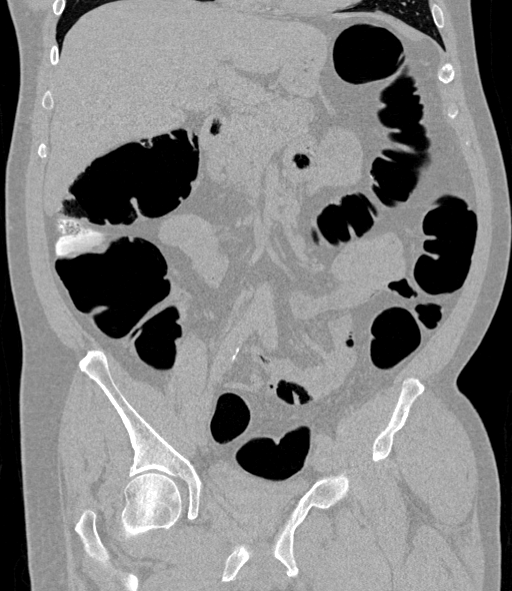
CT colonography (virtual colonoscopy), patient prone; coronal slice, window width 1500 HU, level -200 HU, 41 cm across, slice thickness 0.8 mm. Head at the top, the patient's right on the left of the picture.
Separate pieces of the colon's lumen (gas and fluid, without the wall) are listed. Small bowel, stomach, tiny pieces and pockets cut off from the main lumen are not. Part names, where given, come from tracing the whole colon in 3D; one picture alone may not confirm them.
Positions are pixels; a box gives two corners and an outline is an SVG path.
Colon lumen: 10 pieces.
Ascending colon, on the patient's right, at outline M122 238L130 243L137 238L144 240L159 251L166 265L162 279L168 281L169 290L125 334L114 337L103 331L94 317L109 307L97 304L88 311L79 309L56 270V262L104 254Z: 5.5 cm wide, gas-filled, no fluid. Right colic (hepatic) flexure running into the ascending colon, on the patient's right, at outline M180 129L186 132L192 150L198 151L196 175L189 182L188 195L179 196L175 208L157 217L144 215L132 196L128 201L136 217L131 211L128 217L134 219L129 224H112L107 218L103 224L91 221L83 227L103 232L105 238L85 248L59 253L57 246L63 235L60 223L68 212L66 208L71 207L65 202L74 204L76 197L71 187L86 169L96 159L126 144L138 143L150 149L153 138L158 136L166 134L176 140L172 132Z: 4.7 cm wide, 15% of it is fluid, contrast-tagged, about 330 HU, fluid at x1=57 y1=213 x2=106 y2=252. Cecum-ascending junction, on the patient's right, at x1=135 y1=306 x2=180 y2=368: 2.9 cm wide, gas only. Sigmoid colon, near the midline, at x1=211 y1=393 x2=249 y2=442: 2.8 cm wide, filled with gas. Sigmoid colon, near the midline, at x1=236 y1=427 x2=308 y2=479: 3.0 cm wide, gas-filled, no fluid. Transverse colon, on the patient's left, at outline M352 195L358 197L362 195L369 202L375 211L374 213L370 207H367L372 224L358 236L353 227L347 223L348 240L338 239L336 243H331L321 232L317 219L327 207L330 205L339 207L343 198Z: 2.2 cm wide, gas-filled, no fluid. Left colic (splenic) flexure, on the patient's left, at x1=333 y1=25 x2=402 y2=83: 4.5 cm wide, gas only. Transverse colon near the left colic (splenic) flexure, on the patient's left, at outline M403 76L411 79L415 88L412 94L418 96V103L422 106L417 123L423 129L427 147L421 152L425 155L415 169L416 181L407 198L393 200L392 205H387L373 189L374 186L380 187L371 173L374 161L380 158L393 162L384 151L411 155L421 152L395 140L391 135L402 131L385 125L379 116L387 107L382 99L383 92Z: 2.9 cm wide, no fluid. Junction of the sigmoid and descending colon, on the patient's left, at x1=371 y1=307 x2=419 y2=367: 3.5 cm wide, no fluid. Descending colon, on the patient's left, at x1=414 y1=197 x2=476 y2=294: 3.3 cm wide, no fluid.